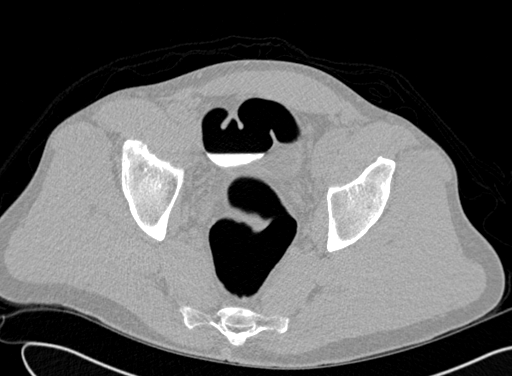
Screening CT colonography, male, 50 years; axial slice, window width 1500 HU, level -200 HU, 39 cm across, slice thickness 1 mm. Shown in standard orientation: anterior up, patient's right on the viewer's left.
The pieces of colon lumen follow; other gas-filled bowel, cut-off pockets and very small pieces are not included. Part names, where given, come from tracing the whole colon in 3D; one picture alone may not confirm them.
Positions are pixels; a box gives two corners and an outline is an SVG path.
The fluid lies against the back wall of the bowel, so the patient is supine (lying on the back).
Level: about 11 cm below the top of the iliac crests. The open lumen of the colon shows in 2 places.
Sigmoid colon, across the midline, at outline M254 98L278 103L286 109L297 128L295 138L280 141L270 128L268 134L272 142L262 157L231 166L215 163L204 145L203 119L210 111L223 109L226 115L219 124L220 129L225 130L234 120L241 130L244 124L238 110L245 101Z: 2.9 cm wide, about 15% fluid, tagged (750 HU), up to 12 mm deep, fluid at x1=207 y1=151 x2=264 y2=166. Rectum near the sigmoid colon, near the midline, at outline M244 178L268 186L296 226L290 243L256 291L239 296L217 275L209 235L213 225L224 219L243 223L255 234L273 220L231 203L229 188Z: 4.3 cm wide, no fluid.